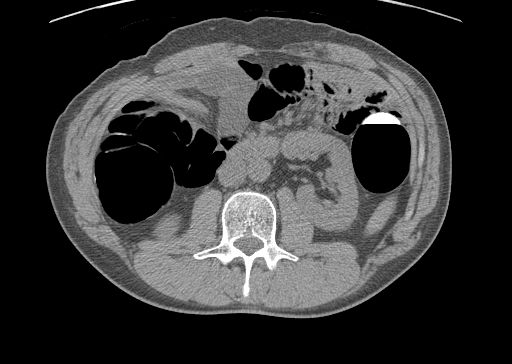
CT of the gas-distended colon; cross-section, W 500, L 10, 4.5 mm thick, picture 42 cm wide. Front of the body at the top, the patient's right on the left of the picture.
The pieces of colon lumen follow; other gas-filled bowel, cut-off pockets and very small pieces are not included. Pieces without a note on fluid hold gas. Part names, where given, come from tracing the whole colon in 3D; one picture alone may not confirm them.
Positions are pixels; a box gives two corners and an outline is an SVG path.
Patient prone (face down): fluid settles along the front wall.
The slice lies about 7 cm above the iliac crests. 3 separate pieces of colon lumen.
Ascending colon near the hepatic flexure, on the patient's right, at x1=97 y1=148 x2=167 y2=221: 4.9 cm wide. Ascending colon near the hepatic flexure, on the patient's right, at x1=107 y1=137 x2=129 y2=144: 0.6 cm wide. Descending colon, on the patient's left, at x1=352 y1=113 x2=408 y2=191: 4.5 cm wide, 10% of it is fluid, tagged (1060 HU), up to 11 mm deep, fluid at x1=364 y1=113 x2=400 y2=126.